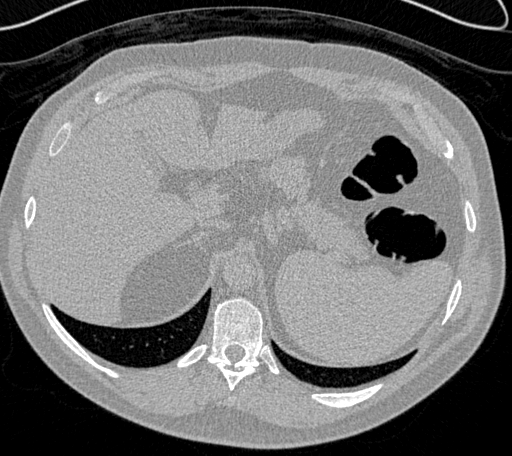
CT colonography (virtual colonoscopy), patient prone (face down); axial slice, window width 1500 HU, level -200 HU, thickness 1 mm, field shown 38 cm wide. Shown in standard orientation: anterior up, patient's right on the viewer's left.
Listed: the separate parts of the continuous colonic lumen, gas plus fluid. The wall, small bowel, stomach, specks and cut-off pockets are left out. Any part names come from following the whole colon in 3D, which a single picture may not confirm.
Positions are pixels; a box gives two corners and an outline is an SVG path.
The slice lies about 17 cm above the top of the iliac crests. Colon lumen: 3 pieces.
| Part | Side | Place | Width | Content |
| --- | --- | --- | --- | --- |
| splenic flexure running into the transverse colon | on the patient's left | outline M348 177L352 178L365 188L371 196L364 199H353L346 197L343 194L341 188L344 180Z | 1.4 cm | gas-filled, no fluid |
| transverse colon near the splenic flexure | on the patient's left | outline M385 136L394 137L408 148L416 163V174L409 182L405 181L401 173L395 175L401 187L393 192H380L353 173L358 163L367 155H376L372 147L376 141Z | 2.5 cm | gas only |
| descending colon running into the splenic flexure | on the patient's left | x1=366 y1=207 x2=445 y2=262 | 3.1 cm | gas only |